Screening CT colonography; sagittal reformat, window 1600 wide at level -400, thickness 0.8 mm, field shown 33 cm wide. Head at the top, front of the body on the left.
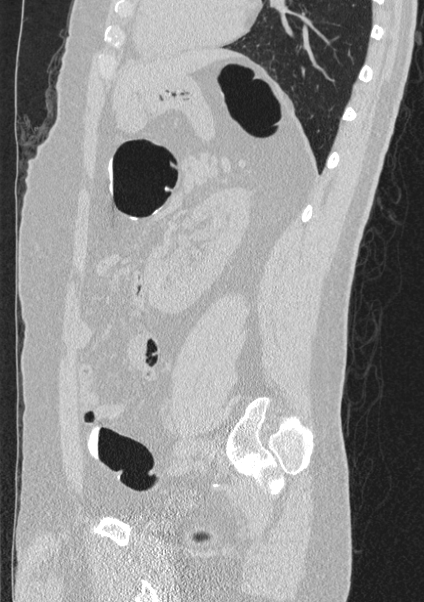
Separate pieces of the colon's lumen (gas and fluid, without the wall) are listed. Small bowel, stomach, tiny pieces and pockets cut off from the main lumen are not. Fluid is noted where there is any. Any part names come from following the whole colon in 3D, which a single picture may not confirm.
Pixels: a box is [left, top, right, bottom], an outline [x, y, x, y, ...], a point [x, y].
The fluid lies against the anterior wall of the bowel, so the patient is prone (face down).
The plane lies 5 cm left of the midline. 3 separate pieces of colon lumen.
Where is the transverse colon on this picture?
[108, 140, 177, 216], 4.5 cm wide, about 5% fluid, contrast-tagged, about 560 HU, up to 5 mm deep, fluid at [108, 163, 113, 195].
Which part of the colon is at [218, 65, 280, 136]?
Descending colon near the splenic flexure, 3.6 cm wide.
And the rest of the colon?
Sigmoid colon, outline [95, 428, 111, 430, 144, 446, 152, 458, 152, 466, 146, 473, 154, 476, 153, 482, 142, 489, 131, 487, 121, 480, 124, 471, 122, 468, 115, 470, 103, 461, 98, 461, 88, 446, 90, 434], 2.6 cm wide, about 10% fluid, contrast-tagged, about 710 HU, up to 11 mm deep, fluid at [88, 428, 101, 461].